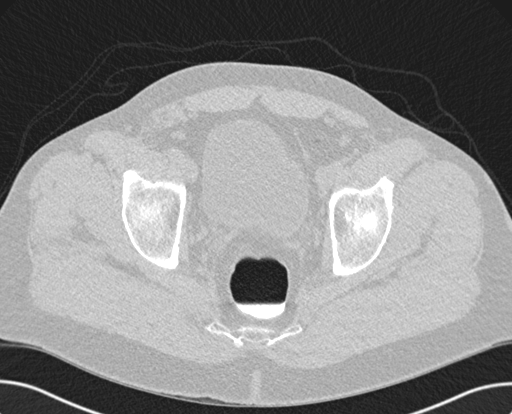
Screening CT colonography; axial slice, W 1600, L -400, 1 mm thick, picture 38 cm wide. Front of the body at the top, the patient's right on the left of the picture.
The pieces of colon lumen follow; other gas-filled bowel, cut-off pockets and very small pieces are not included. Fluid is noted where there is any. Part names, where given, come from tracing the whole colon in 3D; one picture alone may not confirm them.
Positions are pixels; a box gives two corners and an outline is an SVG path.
Position: supine, as the fluid layers on the posterior side.
The slice lies about 12 cm below the iliac crests. The open lumen of the colon shows in one place.
1. Rectum, near the midline: x1=231 y1=259 x2=287 y2=318; 4.0 cm wide; about 25% fluid, tagged (960 HU), up to 13 mm deep, fluid at x1=236 y1=301 x2=284 y2=318.